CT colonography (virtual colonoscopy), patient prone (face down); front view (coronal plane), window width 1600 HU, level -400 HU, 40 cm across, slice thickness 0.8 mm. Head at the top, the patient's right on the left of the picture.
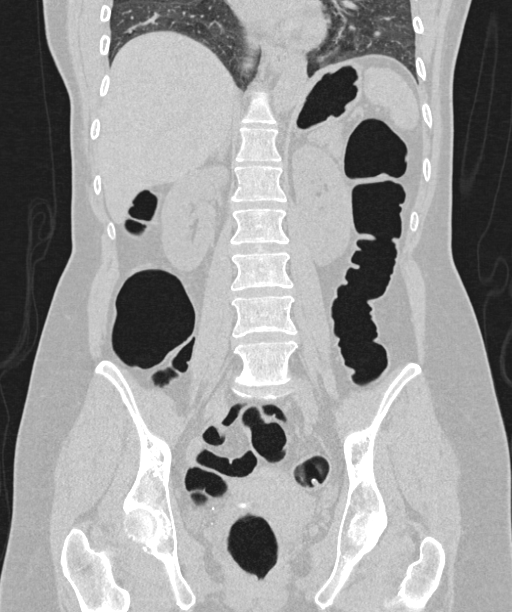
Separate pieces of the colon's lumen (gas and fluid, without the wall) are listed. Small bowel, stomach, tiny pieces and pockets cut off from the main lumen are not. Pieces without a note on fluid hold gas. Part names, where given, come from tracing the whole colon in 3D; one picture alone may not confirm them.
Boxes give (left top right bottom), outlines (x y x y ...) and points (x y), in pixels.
8 separate pieces of colon lumen.
Cecum, on the patient's right, at (112 270 194 367): 5.9 cm wide. Right colic (hepatic) flexure running into the ascending colon, on the patient's right, at (126 220 144 232): 0.8 cm wide. Right colic (hepatic) flexure, on the patient's right, at (129 190 156 219): 1.7 cm wide. Rectum, near the midline, at (228 517 276 577): 3.6 cm wide. Sigmoid colon, near the midline, at outline (250 408 254 408 257 411 258 417 263 424 275 423 283 431 285 441 280 451 284 453 279 460 269 461 254 447 251 427 245 424 243 420 244 413): 2.4 cm wide. Sigmoid colon, on the patient's left, at outline (313 457 323 458 327 464 327 472 321 482 319 482 315 477 312 477 310 479 310 485 306 481 304 464 307 461 310 461): 1.6 cm wide. Descending colon near the sigmoid colon, on the patient's left, at outline (385 181 400 185 404 192 403 201 398 204 400 232 390 239 396 253 384 291 366 303 375 326 372 341 384 349 386 365 375 378 357 383 353 379 356 370 345 363 340 338 335 333 332 307 338 289 348 284 348 270 360 268 352 261 356 251 362 250 357 242 376 240 372 233 359 232 355 226 353 189): 3.6 cm wide. Splenic flexure, on the patient's left, at (345 119 406 177): 3.9 cm wide.